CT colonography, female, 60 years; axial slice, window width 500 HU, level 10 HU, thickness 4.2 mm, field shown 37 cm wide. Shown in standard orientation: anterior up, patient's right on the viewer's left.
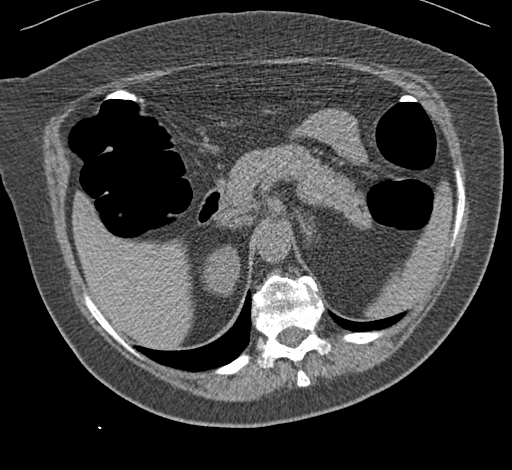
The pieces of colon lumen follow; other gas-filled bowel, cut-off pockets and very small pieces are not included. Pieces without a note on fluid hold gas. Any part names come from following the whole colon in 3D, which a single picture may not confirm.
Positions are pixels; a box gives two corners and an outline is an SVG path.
Position: prone (lying on the front), as the fluid layers on the front side.
The slice lies about 15 cm above the iliac crests. Colon lumen: 3 pieces.
1. Colonic loop, on the patient's right: outline M115 92L133 96L136 116L155 121V126L168 137L165 142L171 146L156 151L178 156L183 170L179 178L188 183L191 192L181 211H167L159 224L131 235L112 231L103 219L104 215L124 220L122 210L97 208L96 201L110 191L104 189L94 197L81 181L84 166L113 152L114 146L108 143L84 159L71 144L73 131L97 117L108 96Z; 5.0 cm wide; under 5% fluid, tagged bright, near 1180 HU, up to 8 mm deep, fluid at x1=107 y1=92 x2=135 y2=102.
2. Colonic loop, on the patient's left: x1=369 y1=181 x2=430 y2=227; 3.2 cm wide.
3. Colonic loop, on the patient's left: x1=377 y1=103 x2=434 y2=167; 4.0 cm wide; gas, with bright residue at its wall.
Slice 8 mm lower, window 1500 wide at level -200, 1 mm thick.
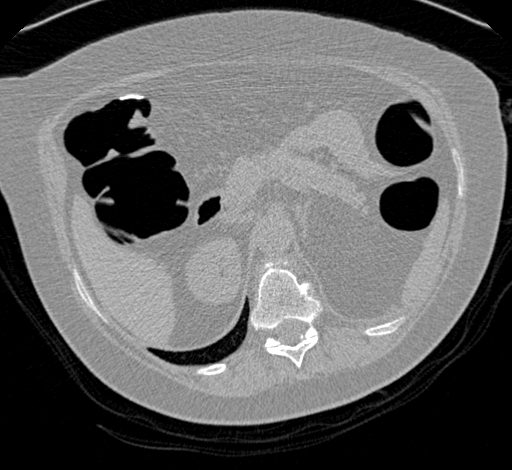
3 separate pieces of colon lumen.
1. Colonic loop, on the patient's right: outline M127 95L142 96L149 104L146 116L139 108L134 109L127 128H144L142 133L153 143L123 156L137 158L154 151L168 154L174 160L171 170L179 173L188 191L186 200L178 197L174 203L187 209L184 220L146 237L100 220L96 204L115 203L112 197L103 196L110 186L105 185L93 197L83 184L85 171L121 157V153L111 147L104 156L84 165L68 151L64 139L74 118L98 111Z; 4.7 cm wide; a little fluid, contrast-tagged, about 750 HU, up to 4 mm deep, fluid at x1=118 y1=95 x2=142 y2=100.
2. Colonic loop, on the patient's left: x1=376 y1=101 x2=431 y2=165; 3.3 cm wide.
3. Colonic loop, on the patient's left: x1=380 y1=178 x2=437 y2=230; 3.4 cm wide.
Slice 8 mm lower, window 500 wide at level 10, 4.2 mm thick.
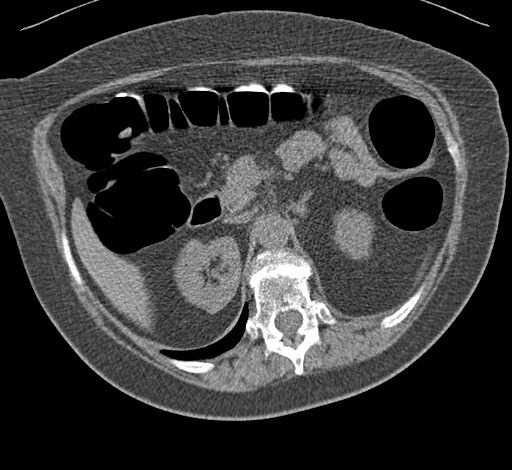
The open lumen of the colon shows in 9 places.
1. Colonic loop, on the patient's right: outline M119 94H126L135 102L144 124L139 131L132 123L121 128L114 140L125 141L121 143L123 148L109 152L112 160L93 169L68 151L63 141L64 123L76 111L87 106L109 104Z; 3.7 cm wide.
2. Colonic loop, on the patient's right: outline M138 154L153 156L161 162L127 173L171 171L176 180L171 184L188 202V212L180 224L170 221L169 227L173 229L163 238L121 252L102 239L89 208L92 205L119 223V218L96 200L125 173L109 175L97 189L91 179Z; 4.3 cm wide.
3. Colonic loop, on the patient's right: x1=146 y1=96 x2=167 y2=128; 1.3 cm wide.
4. Colonic loop, on the patient's right: x1=171 y1=104 x2=182 y2=120; 0.6 cm wide.
5. Colonic loop, on the patient's right: x1=180 y1=88 x2=216 y2=123; 2.2 cm wide.
6. Colonic loop, near the midline: x1=229 y1=86 x2=267 y2=123; 2.6 cm wide; fluid fills about 15%, tagged bright, near 580 HU, up to 6 mm deep, fluid at x1=236 y1=86 x2=267 y2=94.
7. Colonic loop, near the midline: outline M279 87H286L291 90L290 95L292 97V100L296 103L300 102L296 104L299 105L298 107L295 104L291 109L289 108L287 111L283 110L280 113L274 114L272 107V90Z; 1.5 cm wide; fluid fills about 25%, contrast-tagged, about 470 HU, up to 6 mm deep, fluid at x1=272 y1=87 x2=291 y2=95.
8. Colonic loop, on the patient's left: x1=370 y1=97 x2=433 y2=166; 4.3 cm wide.
9. Colonic loop, on the patient's left: x1=384 y1=179 x2=441 y2=229; 3.4 cm wide.